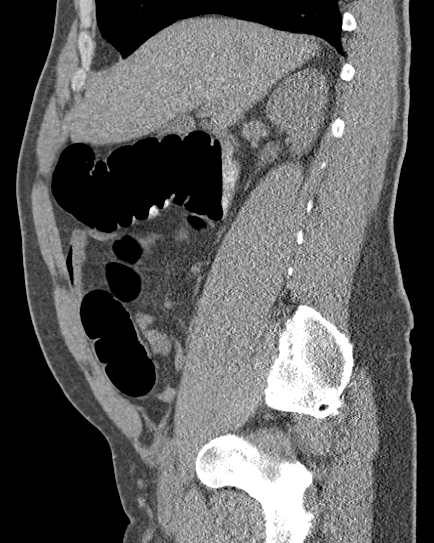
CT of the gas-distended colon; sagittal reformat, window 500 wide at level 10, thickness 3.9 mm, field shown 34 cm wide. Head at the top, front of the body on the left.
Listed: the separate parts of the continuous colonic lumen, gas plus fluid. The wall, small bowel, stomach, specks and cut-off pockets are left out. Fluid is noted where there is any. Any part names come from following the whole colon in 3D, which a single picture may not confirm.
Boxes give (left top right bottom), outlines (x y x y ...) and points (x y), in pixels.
Patient supine: fluid settles along the posterior wall.
The plane lies 5 cm right of the midline. Colon lumen: 4 pieces.
Transverse colon running into the right colic (hepatic) flexure at (53 132 240 230): 4.7 cm wide, about 5% fluid, about 120 HU, up to 17 mm deep, fluid at (219 151 240 210). Sigmoid colon at outline (94 292 109 294 108 298 117 301 124 309 135 341 142 346 145 358 152 365 153 382 143 393 122 390 106 370 111 360 99 358 96 343 103 336 91 337 82 318 83 302): 3.1 cm wide. Cecum at (108 263 137 298): 2.0 cm wide. Cecum near the ascending colon at (116 240 136 260): 1.2 cm wide.